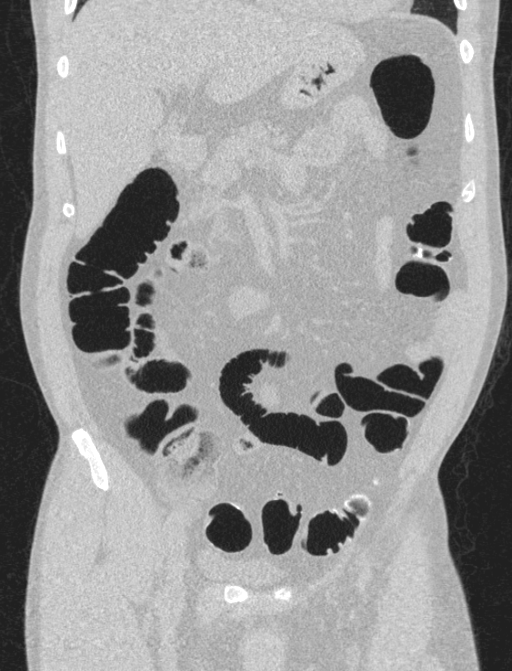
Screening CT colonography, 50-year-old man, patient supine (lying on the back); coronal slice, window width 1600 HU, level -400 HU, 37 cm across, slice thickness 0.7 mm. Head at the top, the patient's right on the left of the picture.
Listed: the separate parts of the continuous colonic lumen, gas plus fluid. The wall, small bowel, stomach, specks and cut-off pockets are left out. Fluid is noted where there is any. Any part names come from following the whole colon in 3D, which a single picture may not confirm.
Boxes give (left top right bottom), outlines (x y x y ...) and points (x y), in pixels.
10 separate pieces of colon lumen.
1. Ascending colon near the hepatic flexure, on the patient's right: outline (149 169 165 172 174 185 178 203 175 218 164 222 169 227 166 235 152 241 153 251 143 252 144 261 135 264 130 276 124 277 115 269 102 270 121 283 103 286 100 291 123 287 128 292 128 299 116 305 127 308 128 325 124 330 129 338 122 348 85 351 74 340 73 328 77 323 72 320 69 307 74 299 93 292 87 289 71 293 67 280 70 266 86 264 76 255 103 226 127 185); 3.8 cm wide.
2. Cecum near the ascending colon, on the patient's right: outline (156 401 163 401 167 407 163 418 164 422 171 419 178 409 182 407 188 407 194 418 188 419 167 432 158 440 156 447 152 450 141 443 140 437 129 433 129 424 143 414 150 404); 2.1 cm wide.
3. Cecum, on the patient's right: outline (211 434 220 436 215 442 222 448 222 453 213 464 212 475 217 480 217 487 203 506 185 508 161 489 163 470 171 458 183 456 185 449 190 446 200 446 201 441); 3.5 cm wide; both gas and fluid.
4. Sigmoid colon, on the patient's right: (207 503 250 551); 2.8 cm wide.
5. Sigmoid colon, near the midline: (263 500 300 553); 2.3 cm wide.
6. Sigmoid colon, on the patient's left: outline (355 494 368 498 370 502 364 518 355 516 357 524 353 525 352 534 346 534 342 542 336 543 337 550 335 552 330 546 326 548 325 554 314 554 308 551 310 522 317 515 327 511 335 514 341 521 344 519 349 521 350 518 346 512 350 512 345 502); 2.4 cm wide; almost all gas.
7. Junction of the sigmoid and descending colon, on the patient's left: (362 413 405 451); 2.4 cm wide.
8. Descending colon running into the left colic (splenic) flexure, on the patient's left: (371 55 433 138); 4.2 cm wide.
9. Descending colon, on the patient's left: (396 263 448 296); 2.3 cm wide.
10. Descending colon, on the patient's left: (407 202 450 246); 2.5 cm wide.